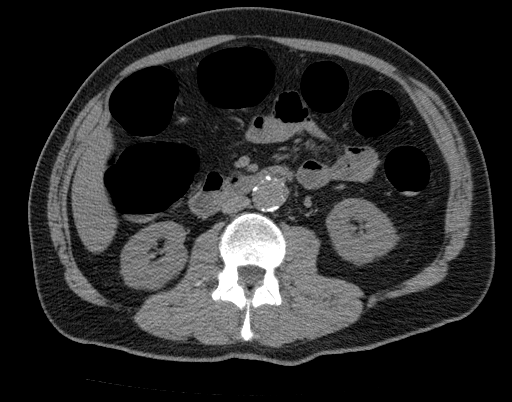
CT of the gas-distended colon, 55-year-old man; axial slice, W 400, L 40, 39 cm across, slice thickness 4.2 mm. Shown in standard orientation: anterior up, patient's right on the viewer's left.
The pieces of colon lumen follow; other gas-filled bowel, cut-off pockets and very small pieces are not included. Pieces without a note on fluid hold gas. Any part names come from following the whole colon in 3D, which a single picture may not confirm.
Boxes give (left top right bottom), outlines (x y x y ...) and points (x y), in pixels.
Patient supine (lying on the back): fluid settles along the posterior wall.
Height: about 6 cm above the iliac crests. The open lumen of the colon shows in 6 places.
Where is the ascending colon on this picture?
On the patient's right, (107 144 195 222), 4.5 cm wide, 5% of it is fluid, not tagged, about -10 HU, up to 8 mm deep, fluid at (124 212 152 222).
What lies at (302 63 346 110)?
Transverse colon, 3.3 cm wide.
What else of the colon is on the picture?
Transverse colon, on the patient's right, (110 68 176 134), 4.3 cm wide.
Transverse colon, near the midline, (198 48 271 107), 4.3 cm wide.
Transverse colon, on the patient's left, (353 92 397 135), 3.1 cm wide.
Descending colon, on the patient's left, (387 147 428 189), 3.0 cm wide.